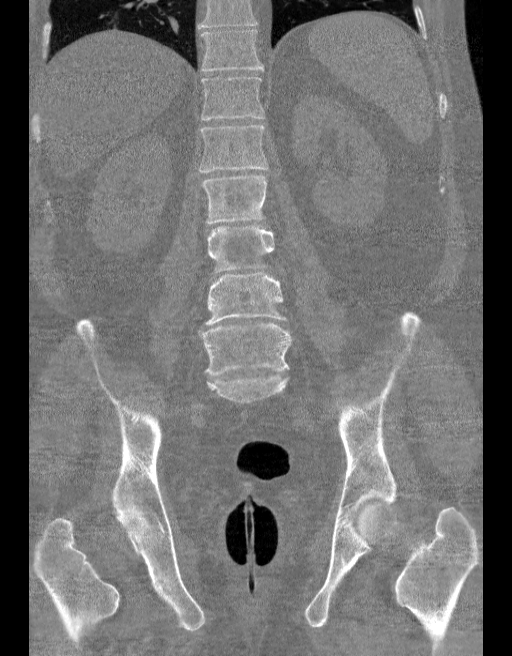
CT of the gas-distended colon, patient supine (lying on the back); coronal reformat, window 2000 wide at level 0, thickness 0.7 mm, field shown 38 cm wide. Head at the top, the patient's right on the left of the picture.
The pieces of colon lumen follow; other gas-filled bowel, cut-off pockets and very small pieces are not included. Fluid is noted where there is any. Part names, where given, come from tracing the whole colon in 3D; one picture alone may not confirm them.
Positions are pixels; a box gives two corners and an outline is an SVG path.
Colon lumen: 3 pieces.
1. Colonic loop, near the midline: x1=226 y1=502 x2=246 y2=563; 1.5 cm wide.
2. Colonic loop, near the midline: x1=237 y1=443 x2=288 y2=478; 2.6 cm wide.
3. Colonic loop, near the midline: x1=252 y1=501 x2=277 y2=565; 1.6 cm wide.